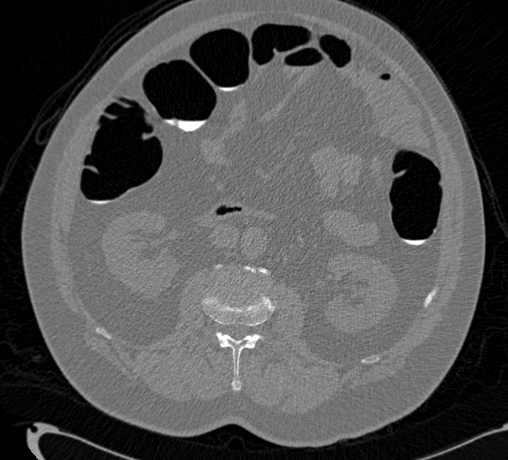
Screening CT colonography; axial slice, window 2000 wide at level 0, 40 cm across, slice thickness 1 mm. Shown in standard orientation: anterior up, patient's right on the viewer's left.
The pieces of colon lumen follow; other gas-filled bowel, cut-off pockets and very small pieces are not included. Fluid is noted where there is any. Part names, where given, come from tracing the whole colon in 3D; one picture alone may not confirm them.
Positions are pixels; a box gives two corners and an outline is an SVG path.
Position: supine (lying on the back), as the fluid layers on the back side.
The slice lies about 7 cm above the iliac crests. Colon lumen: 4 pieces.
1. Ascending colon, on the patient's right: outline M121 98L135 102L142 109L144 122L151 130L143 131L140 138L158 140L160 163L145 181L127 188L107 203H92L82 191V173L84 169L96 174L99 171L84 162L92 153L101 116L110 120L118 117L105 111L106 108L113 103L123 108L132 106Z; 4.3 cm wide; a little fluid, tagged bright, near 510 HU, up to 5 mm deep, fluid at x1=88 y1=199 x2=109 y2=204.
2. Transverse colon, on the patient's right: x1=143 y1=60 x2=215 y2=130; 4.4 cm wide; fluid fills about 10%, tagged bright, near 1090 HU, up to 11 mm deep, fluid at x1=164 y1=117 x2=204 y2=130.
3. Transverse colon, near the midline: x1=190 y1=29 x2=248 y2=90; 3.9 cm wide; fluid fills about 5%, contrast-tagged, about 610 HU, up to 6 mm deep, fluid at x1=220 y1=83 x2=241 y2=90.
4. Descending colon, on the patient's left: x1=390 y1=151 x2=441 y2=239; 3.8 cm wide; gas, with bright residue at its wall.
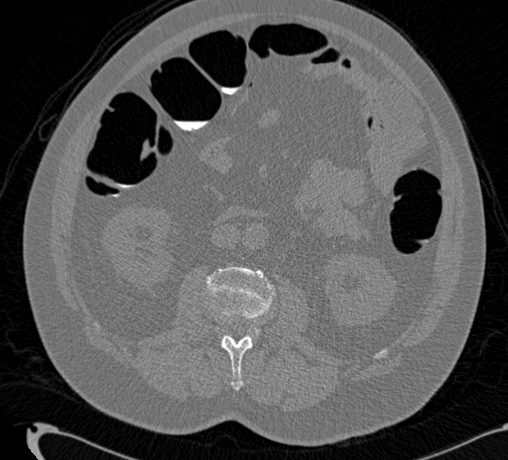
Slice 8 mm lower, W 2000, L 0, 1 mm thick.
The open lumen of the colon shows in 6 places.
1. Ascending colon, on the patient's right: outline M87 177L91 178L98 184L101 183L107 187L116 189L117 192H107L105 194L94 192L90 189L87 184Z; 0.8 cm wide.
2. Ascending colon, on the patient's right: x1=87 y1=93 x2=155 y2=187; 3.6 cm wide; a little fluid, tagged bright, near 690 HU, up to 4 mm deep, fluid at x1=119 y1=183 x2=129 y2=187.
3. Transverse colon, on the patient's right: x1=151 y1=58 x2=220 y2=129; 3.9 cm wide; fluid fills about 10%, contrast-tagged, about 1070 HU, up to 9 mm deep, fluid at x1=175 y1=119 x2=207 y2=129.
4. Ascending colon, on the patient's right: x1=158 y1=127 x2=171 y2=153; 1.1 cm wide.
5. Transverse colon, near the midline: x1=189 y1=31 x2=245 y2=94; 3.4 cm wide; about 5% fluid, tagged bright, near 1110 HU, up to 7 mm deep, fluid at x1=221 y1=86 x2=240 y2=94.
6. Descending colon, on the patient's left: x1=390 y1=170 x2=441 y2=253; 3.5 cm wide.
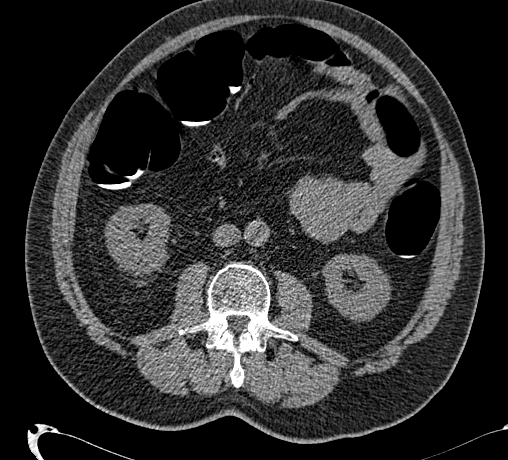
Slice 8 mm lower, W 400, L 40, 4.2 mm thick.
5 separate pieces of colon lumen.
1. Ascending colon, on the patient's right: outline M128 91L136 94V103H144L145 95L163 111L173 124L179 148L170 164L154 168L151 140L145 166L140 158L135 166V172L141 171L138 177L125 187H104L92 177V169L122 181V174L102 156L91 161V152L110 105L120 93Z; 4.0 cm wide; 5% of it is fluid, tagged (790 HU), fluid at x1=100 y1=170 x2=141 y2=188.
2. Transverse colon, on the patient's right: outline M183 53L190 55L224 101L222 108L204 124H185L161 90L158 78L161 68Z; 3.7 cm wide; fluid fills about 5%, tagged bright, near 770 HU, up to 5 mm deep, fluid at x1=184 y1=120 x2=208 y2=125.
3. Transverse colon, near the midline: x1=197 y1=32 x2=243 y2=91; 3.1 cm wide; under 5% fluid, contrast-tagged, about 780 HU, up to 6 mm deep, fluid at x1=229 y1=84 x2=240 y2=91.
4. Sigmoid colon, on the patient's left: outline M385 100L391 101L402 108L415 130L416 144L408 153L396 151L391 145L390 131L380 112L381 103Z; 2.1 cm wide.
5. Descending colon, on the patient's left: x1=387 y1=184 x2=438 y2=257; 3.6 cm wide.